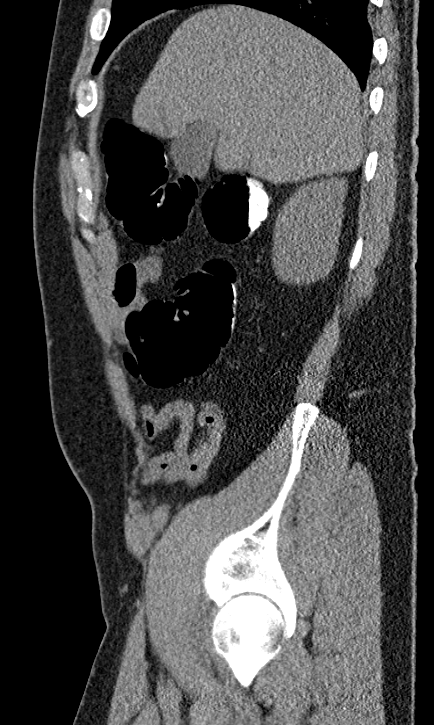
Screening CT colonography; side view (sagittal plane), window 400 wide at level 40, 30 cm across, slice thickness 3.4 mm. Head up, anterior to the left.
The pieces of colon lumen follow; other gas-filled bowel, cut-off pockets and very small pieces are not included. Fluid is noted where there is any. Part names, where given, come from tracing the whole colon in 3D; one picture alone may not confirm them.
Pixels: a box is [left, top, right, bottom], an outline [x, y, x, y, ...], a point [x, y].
Position: supine (lying on the back), as the fluid layers on the back side.
The plane lies 9 cm right of the midline. 7 separate pieces of colon lumen.
1. Transverse colon near the hepatic flexure: outline [122, 128, 132, 129, 160, 145, 164, 163, 152, 166, 151, 171, 165, 169, 165, 180, 146, 197, 152, 198, 159, 191, 154, 204, 158, 211, 165, 204, 169, 184, 175, 184, 187, 212, 182, 229, 173, 237, 165, 238, 161, 233, 155, 243, 136, 239, 125, 228, 133, 212, 120, 218, 109, 208, 106, 157, 118, 146, 103, 150, 102, 144]; 3.0 cm wide.
2. Upper cecum or lowest ascending colon: [125, 355, 136, 373]; 0.5 cm wide.
3. Cecum: [127, 316, 136, 340]; 0.7 cm wide.
4. Ascending colon near the cecum: outline [193, 275, 229, 285, 230, 299, 235, 301, 229, 302, 226, 313, 230, 318, 234, 312, 233, 327, 223, 342, 215, 343, 217, 354, 212, 361, 205, 362, 200, 373, 192, 374, 188, 365, 181, 362, 186, 375, 177, 371, 178, 381, 162, 386, 151, 384, 143, 377, 137, 355, 147, 340, 141, 314, 149, 303, 160, 302, 174, 307, 172, 324, 183, 321, 179, 312, 188, 318, 191, 310, 182, 308, 176, 300, 190, 294, 189, 287, 179, 284]; 3.1 cm wide; a little fluid, up to 5 mm deep, fluid at [229, 311, 235, 328].
5. Transverse colon running into the hepatic flexure: [180, 180, 193, 203]; 0.4 cm wide.
6. Ascending colon near the hepatic flexure: [204, 179, 268, 241]; 3.0 cm wide; 30% of it is fluid, tagged bright, near 530 HU, up to 17 mm deep, fluid at [244, 181, 268, 234].
7. Ascending colon: outline [214, 261, 219, 261, 228, 264, 232, 269, 232, 280, 228, 279, 225, 276, 212, 272, 209, 269, 206, 269, 207, 264]; 0.9 cm wide.